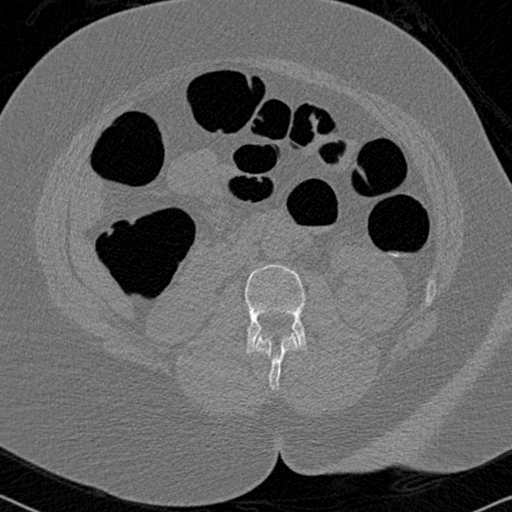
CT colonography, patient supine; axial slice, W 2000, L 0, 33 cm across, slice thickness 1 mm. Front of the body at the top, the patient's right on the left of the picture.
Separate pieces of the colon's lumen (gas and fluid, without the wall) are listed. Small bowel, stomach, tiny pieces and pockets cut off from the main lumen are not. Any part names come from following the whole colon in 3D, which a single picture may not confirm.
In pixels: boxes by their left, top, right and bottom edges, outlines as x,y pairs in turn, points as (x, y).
Level: about 6 cm above the iliac crests. 6 separate pieces of colon lumen.
1. Colonic loop, on the patient's right: (l=91, t=112, r=163, b=185); 4.0 cm wide; gas-filled, no fluid.
2. Colonic loop, on the patient's right: (l=96, t=208, r=194, b=297); 4.3 cm wide; gas only.
3. Colonic loop, on the patient's right: (l=187, t=71, r=264, b=132); 3.6 cm wide; gas only.
4. Colonic loop, on the patient's left: (l=287, t=179, r=336, b=231); 3.0 cm wide; 5% of it is fluid, up to 5 mm deep, fluid at (l=305, t=224, r=330, b=231).
5. Colonic loop, on the patient's left: (l=352, t=139, r=406, b=195); 2.6 cm wide; gas only.
6. Colonic loop, on the patient's left: (l=368, t=195, r=428, b=256); 3.7 cm wide; fluid fills about 5%, up to 4 mm deep, fluid at (l=386, t=250, r=412, b=256).